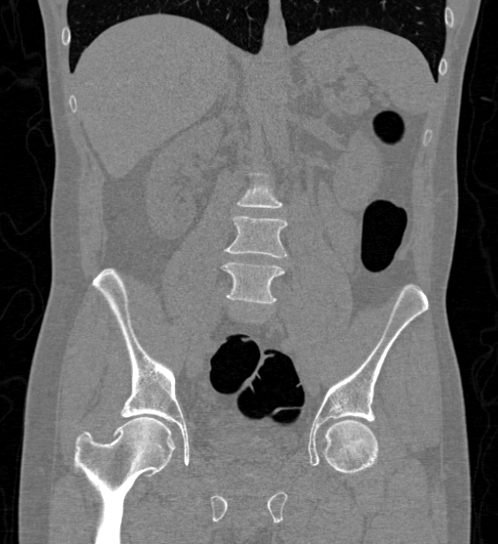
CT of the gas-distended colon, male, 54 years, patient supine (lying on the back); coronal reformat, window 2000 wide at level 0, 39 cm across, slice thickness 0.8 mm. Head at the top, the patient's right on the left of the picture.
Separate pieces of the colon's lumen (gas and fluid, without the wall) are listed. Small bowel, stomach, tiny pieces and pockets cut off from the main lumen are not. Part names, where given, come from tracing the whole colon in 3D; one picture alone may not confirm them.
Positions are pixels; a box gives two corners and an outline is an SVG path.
The open lumen of the colon shows in 5 places.
1. Colon, near the midline: x1=210 y1=335 x2=259 y2=392; 3.1 cm wide; filled with gas.
2. Colon, near the midline: outline M267 350L278 351L288 357L298 378L295 386L300 385L302 388L303 402L300 406H278L258 418L250 417L241 411L238 399L248 387L252 392L255 391L252 382L256 376L261 379L258 372L260 368L266 359L275 354L265 353Z; 2.9 cm wide; filled with gas.
3. Colon, on the patient's left: x1=273 y1=409 x2=299 y2=422; 1.0 cm wide; gas only.
4. Colon, on the patient's left: x1=362 y1=201 x2=406 y2=270; 3.2 cm wide; no fluid.
5. Colon, on the patient's left: x1=373 y1=112 x2=403 y2=142; 2.1 cm wide; gas only.